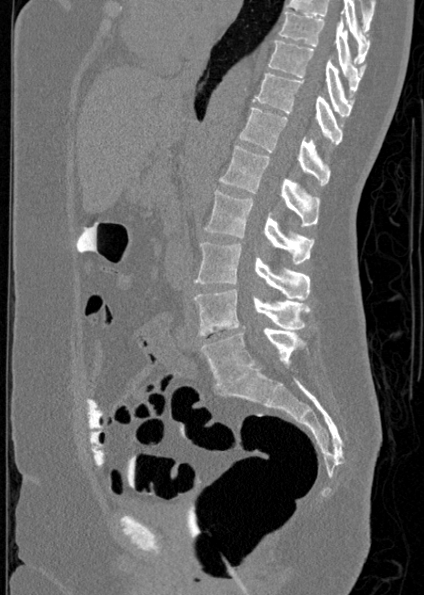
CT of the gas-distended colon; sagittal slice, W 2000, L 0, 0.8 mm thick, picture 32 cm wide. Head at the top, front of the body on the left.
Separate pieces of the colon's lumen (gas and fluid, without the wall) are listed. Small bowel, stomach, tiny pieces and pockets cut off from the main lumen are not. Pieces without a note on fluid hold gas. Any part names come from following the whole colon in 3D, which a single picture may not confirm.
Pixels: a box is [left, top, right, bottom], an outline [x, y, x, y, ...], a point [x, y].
Position: prone (face down), as the fluid layers on the anterior side.
The plane lies in the midline. The open lumen of the colon shows in 4 places.
1. Transverse colon: [76, 223, 127, 261]; 2.5 cm wide; 35% of it is fluid, contrast-tagged, about 850 HU, up to 18 mm deep, fluid at [76, 224, 99, 252].
2. Sigmoid colon: [127, 454, 194, 498]; 2.2 cm wide; 15% of it is fluid, tagged bright, near 730 HU, up to 9 mm deep, fluid at [127, 456, 138, 486].
3. Sigmoid colon: outline [182, 387, 191, 388, 198, 395, 198, 400, 190, 405, 192, 409, 205, 408, 210, 414, 210, 418, 202, 425, 204, 428, 211, 428, 215, 423, 220, 423, 230, 430, 233, 442, 228, 448, 209, 449, 195, 444, 187, 434, 186, 424, 173, 417, 173, 395]; 1.8 cm wide; gas-filled; some tagged residue lies along the wall.
4. Rectum near the sigmoid colon: outline [249, 416, 276, 417, 305, 434, 315, 453, 316, 476, 308, 491, 293, 500, 295, 508, 291, 515, 282, 525, 263, 534, 238, 564, 232, 565, 220, 551, 227, 577, 214, 576, 205, 571, 197, 555, 196, 543, 202, 533, 191, 534, 188, 511, 204, 489, 236, 462, 256, 456, 270, 459, 270, 454, 260, 448, 244, 448, 241, 430]; 5.6 cm wide; under 5% fluid, tagged bright, near 780 HU, up to 11 mm deep, fluid at [187, 503, 201, 534].